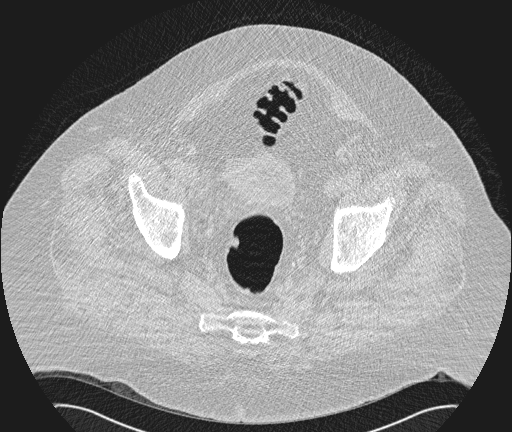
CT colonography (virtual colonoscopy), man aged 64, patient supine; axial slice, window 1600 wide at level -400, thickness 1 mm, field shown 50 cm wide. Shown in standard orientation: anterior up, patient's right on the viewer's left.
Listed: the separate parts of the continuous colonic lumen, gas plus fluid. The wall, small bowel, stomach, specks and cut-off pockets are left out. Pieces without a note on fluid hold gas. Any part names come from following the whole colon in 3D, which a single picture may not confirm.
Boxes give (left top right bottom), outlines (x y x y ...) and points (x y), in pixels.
Level: about 13 cm below the top of the iliac crests. Colon lumen: 4 pieces.
1. Colonic loop, near the midline: (227 216 282 291); 4.3 cm wide.
2. Colonic loop, near the midline: outline (273 86 276 86 281 92 286 91 288 97 293 100 295 107 291 112 288 111 282 104 277 107 278 111 282 112 286 116 286 119 281 121 274 115 270 117 270 119 279 126 275 132 266 130 260 124 260 120 254 115 254 112 256 111 262 115 267 113 267 109 264 107 258 107 257 102 263 97 265 97 268 101 272 101 273 94 268 91 271 90); 1.3 cm wide.
3. Colonic loop, near the midline: (263 136 274 145); 0.8 cm wide.
4. Colonic loop, on the patient's left: (283 82 301 98); 0.5 cm wide.